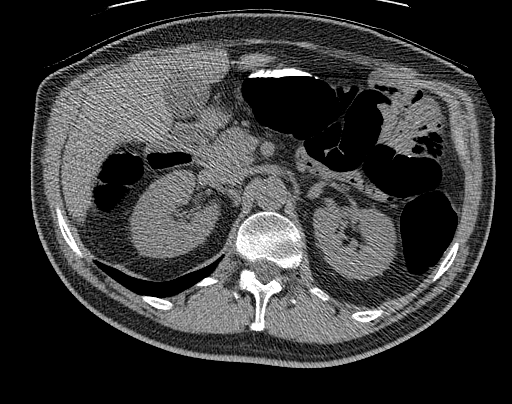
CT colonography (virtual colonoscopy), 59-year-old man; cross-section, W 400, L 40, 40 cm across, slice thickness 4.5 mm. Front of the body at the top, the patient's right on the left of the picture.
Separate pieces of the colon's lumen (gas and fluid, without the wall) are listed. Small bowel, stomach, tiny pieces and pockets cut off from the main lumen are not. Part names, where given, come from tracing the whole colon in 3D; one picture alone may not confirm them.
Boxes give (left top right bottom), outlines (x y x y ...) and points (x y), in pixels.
Position: prone, as the fluid layers on the anterior side.
Height: about 13 cm above the top of the iliac crests. The open lumen of the colon shows in 5 places.
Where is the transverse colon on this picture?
Near the midline, (244 69 336 138), 4.7 cm wide, 10% of it is fluid, tagged (650 HU), up to 9 mm deep, fluid at (250 69 311 79); on the patient's left, (366 147 439 196), 2.8 cm wide, filled with gas.
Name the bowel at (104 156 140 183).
Hepatic flexure, 2.0 cm wide, filled with gas.
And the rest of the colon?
Hepatic flexure, on the patient's right, outline (103 186 116 186 123 189 116 196 110 198 109 199 111 200 107 203 101 203 101 200 97 196 97 192), 1.1 cm wide, no fluid.
Descending colon, on the patient's left, (401 193 456 272), 4.1 cm wide, no fluid.